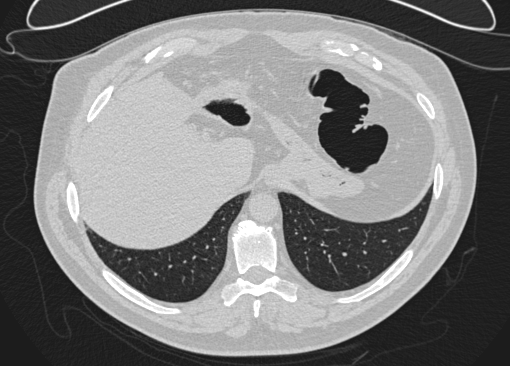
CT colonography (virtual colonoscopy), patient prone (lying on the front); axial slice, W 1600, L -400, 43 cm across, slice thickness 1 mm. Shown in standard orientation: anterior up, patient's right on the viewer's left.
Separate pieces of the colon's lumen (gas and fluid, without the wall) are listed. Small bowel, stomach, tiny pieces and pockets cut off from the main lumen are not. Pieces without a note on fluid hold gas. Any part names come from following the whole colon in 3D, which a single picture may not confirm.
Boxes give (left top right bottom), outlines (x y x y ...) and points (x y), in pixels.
Height: about 21 cm above the iliac crests. The open lumen of the colon shows in one place.
Left colic (splenic) flexure running into the transverse colon, on the patient's left, at outline (323 70 339 73 368 97 367 103 358 106 367 110 358 118 362 122 354 124 352 133 373 125 386 132 386 143 377 161 362 171 342 167 320 142 320 117 334 110 325 105 327 95 314 95 310 89 313 77 311 90): 3.1 cm wide.
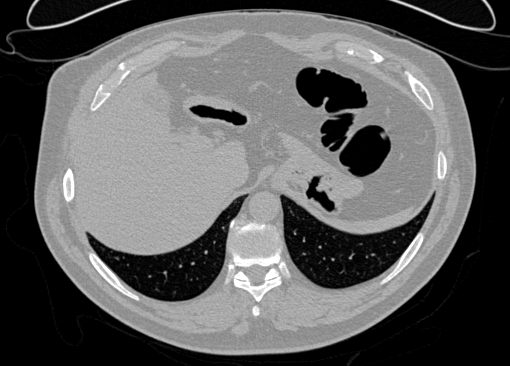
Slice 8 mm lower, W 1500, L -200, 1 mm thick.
The open lumen of the colon shows in 3 places.
Transverse colon near the left colic (splenic) flexure, on the patient's left, at (297 68 366 111): 2.5 cm wide. Left colic (splenic) flexure, on the patient's left, at outline (343 114 351 114 351 123 347 127 343 135 345 138 341 144 338 148 331 150 330 147 333 146 336 141 332 141 325 146 322 142 322 137 327 134 325 132 322 132 321 128 327 120 338 120 341 118 337 116): 1.7 cm wide. Left colic (splenic) flexure, on the patient's left, at (340 126 389 175): 3.3 cm wide.
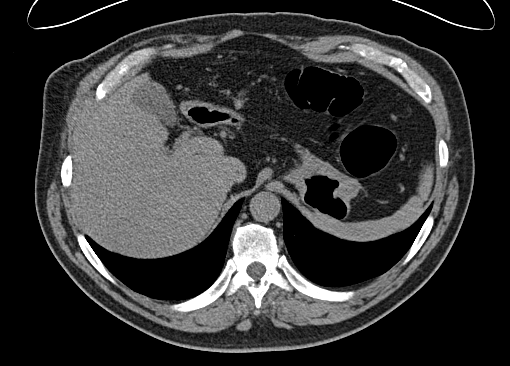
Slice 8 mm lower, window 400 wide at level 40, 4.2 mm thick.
Colon lumen: 2 pieces.
Transverse colon near the left colic (splenic) flexure, on the patient's left, at outline (308 68 316 68 339 78 344 77 346 80 349 78 355 80 357 82 355 87 360 88 362 92 358 103 343 114 334 114 330 110 331 105 338 98 336 95 328 100 322 110 313 108 313 103 306 97 304 99 306 106 299 105 287 87 287 78 291 73 297 72 295 92): 2.8 cm wide. Descending colon near the left colic (splenic) flexure, on the patient's left, at (341 127 394 175): 3.7 cm wide.